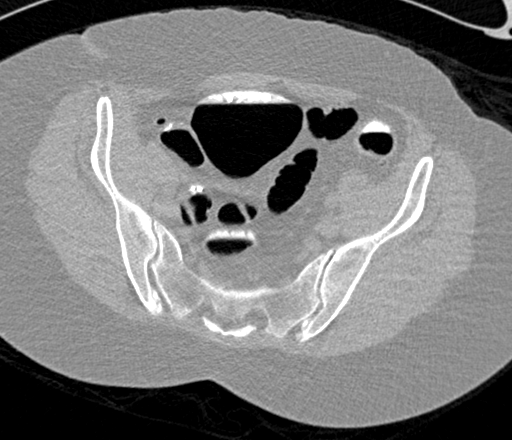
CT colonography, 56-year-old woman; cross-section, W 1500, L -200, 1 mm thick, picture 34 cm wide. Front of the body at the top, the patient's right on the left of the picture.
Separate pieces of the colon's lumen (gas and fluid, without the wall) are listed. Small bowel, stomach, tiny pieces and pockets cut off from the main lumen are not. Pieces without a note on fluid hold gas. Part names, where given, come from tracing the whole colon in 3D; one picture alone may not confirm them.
Positions are pixels; a box gives two corners and an outline is an SVG path.
Position: prone (lying on the front), as the fluid layers on the anterior side.
Level: about 7 cm below the top of the iliac crests. The open lumen of the colon shows in 3 places.
1. Cecum, near the midline: x1=191 y1=91 x2=302 y2=176; 5.3 cm wide; fluid fills about 15%, tagged (680 HU), up to 11 mm deep, fluid at x1=197 y1=91 x2=291 y2=106.
2. Sigmoid colon, near the midline: outline M215 231L251 232L254 238L251 240L242 238L241 241L245 244H248L241 249H231V252L220 250L219 252L217 250H213L208 245L210 242L208 237L211 233Z; 1.4 cm wide; about 50% fluid, contrast-tagged, about 470 HU, up to 7 mm deep, fluid at x1=208 y1=231 x2=254 y2=241.
3. Junction of the sigmoid and descending colon, on the patient's left: x1=360 y1=121 x2=391 y2=153; 1.9 cm wide; fluid fills about 35%, tagged (650 HU), up to 10 mm deep, fluid at x1=361 y1=121 x2=390 y2=135.
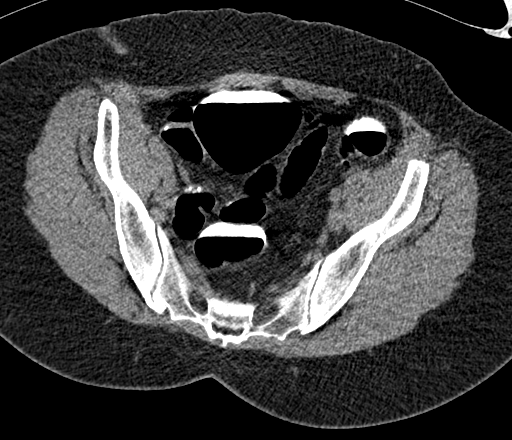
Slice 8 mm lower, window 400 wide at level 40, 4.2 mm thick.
The open lumen of the colon shows in 4 places.
1. Cecum, on the patient's right: x1=171 y1=110 x2=190 y2=119; 0.6 cm wide.
2. Cecum, near the midline: x1=194 y1=91 x2=299 y2=170; 4.9 cm wide; about 15% fluid, tagged bright, near 800 HU, up to 10 mm deep, fluid at x1=201 y1=91 x2=292 y2=105.
3. Sigmoid colon, near the midline: x1=196 y1=223 x2=264 y2=263; 2.2 cm wide; fluid fills about 45%, tagged bright, near 670 HU, up to 12 mm deep, fluid at x1=201 y1=223 x2=264 y2=240.
4. Sigmoid colon, on the patient's left: x1=346 y1=118 x2=384 y2=154; 2.0 cm wide; about 45% fluid, tagged (600 HU), up to 12 mm deep, fluid at x1=346 y1=118 x2=384 y2=135.
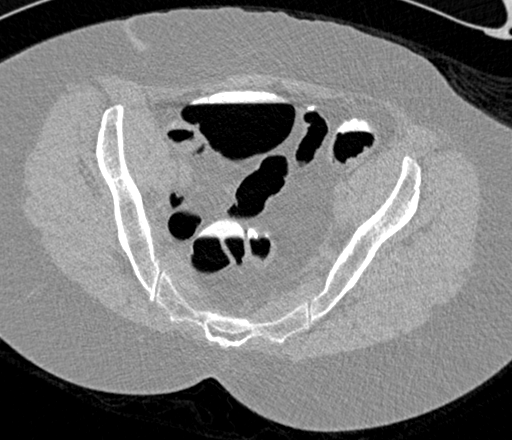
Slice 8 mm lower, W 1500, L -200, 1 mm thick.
The open lumen of the colon shows in 4 places.
1. Cecum, near the midline: x1=182 y1=91 x2=294 y2=158; 4.3 cm wide; about 20% fluid, contrast-tagged, about 890 HU, up to 10 mm deep, fluid at x1=190 y1=91 x2=289 y2=105.
2. Sigmoid colon, near the midline: x1=192 y1=220 x2=244 y2=271; 1.9 cm wide; fluid fills about 35%, tagged bright, near 600 HU, up to 14 mm deep, fluid at x1=199 y1=220 x2=244 y2=240.
3. Sigmoid colon, near the midline: outline M250 228L254 229L259 233L265 234L264 239L267 240L269 243L268 251L266 254L261 255L253 251L251 246V239L248 237V231Z; 1.2 cm wide; fluid fills about 35%, tagged bright, near 790 HU, up to 9 mm deep, fluid at x1=248 y1=228 x2=265 y2=240.
4. Sigmoid colon, on the patient's left: x1=334 y1=119 x2=373 y2=162; 2.0 cm wide; 35% of it is fluid, tagged (630 HU), up to 11 mm deep, fluid at x1=337 y1=119 x2=371 y2=134.